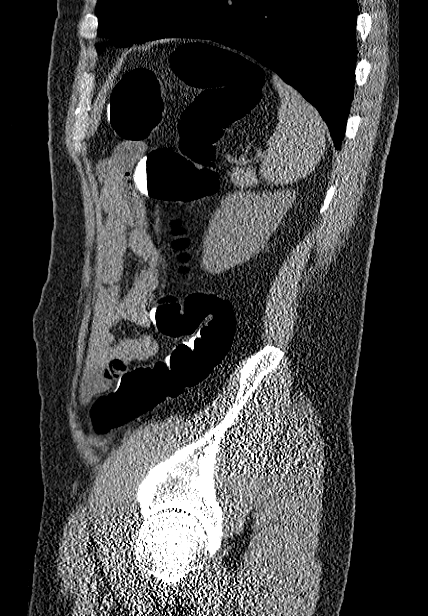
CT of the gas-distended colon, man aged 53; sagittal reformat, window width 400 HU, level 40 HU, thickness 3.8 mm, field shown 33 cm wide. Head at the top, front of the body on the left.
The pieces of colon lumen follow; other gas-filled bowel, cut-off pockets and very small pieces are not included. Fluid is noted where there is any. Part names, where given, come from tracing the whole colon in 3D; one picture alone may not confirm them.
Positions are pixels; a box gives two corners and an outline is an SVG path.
The fluid lies against the front wall of the bowel, so the patient is prone (lying on the front).
The plane lies 9 cm left of the midline. Colon lumen: 4 pieces.
1. Colonic loop: outline M197 294L214 296L232 312V337L225 353L194 384L182 385L174 395L166 393L151 407L119 423L97 428L95 406L117 392L124 375L138 369L152 371L158 363L170 372L171 356L179 346L195 351L186 343L210 325L215 318L213 312L205 314L190 333L177 335L165 333L153 322L150 313L154 307L176 304L177 314L183 316L187 298Z; 3.0 cm wide; a little fluid, tagged bright, near 860 HU, fluid at x1=150 y1=309 x2=157 y2=323 and x1=186 y1=331 x2=203 y2=346.
2. Colonic loop: x1=108 y1=70 x2=162 y2=139; 3.9 cm wide; almost all gas.
3. Colonic loop: x1=134 y1=150 x2=218 y2=200; 3.6 cm wide; fluid fills about 15%, tagged (940 HU), up to 12 mm deep, fluid at x1=134 y1=156 x2=149 y2=194.
4. Colonic loop: outline M188 44L227 51L262 71L259 99L242 116L220 125L219 136L208 143L212 156L202 160L209 164L183 151L180 124L202 94L229 87L225 82L196 86L177 73L172 57L177 49Z; 3.1 cm wide.